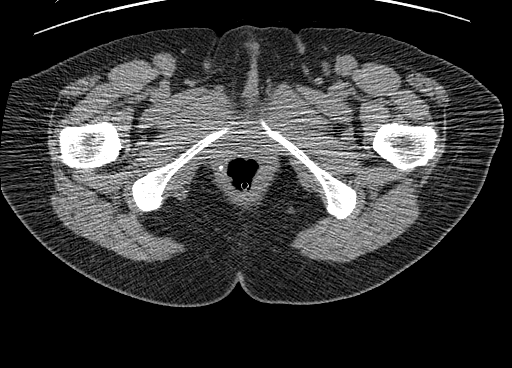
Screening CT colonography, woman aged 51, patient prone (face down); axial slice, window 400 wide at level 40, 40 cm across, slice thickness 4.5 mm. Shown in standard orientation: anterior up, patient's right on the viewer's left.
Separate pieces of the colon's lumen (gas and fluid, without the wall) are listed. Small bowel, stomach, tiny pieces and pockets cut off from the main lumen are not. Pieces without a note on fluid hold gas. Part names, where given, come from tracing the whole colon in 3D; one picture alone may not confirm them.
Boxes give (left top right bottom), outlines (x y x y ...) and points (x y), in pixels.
Level: about 19 cm below the top of the iliac crests. The open lumen of the colon shows in one place.
Rectum at outline (241 160 245 163 252 161 256 165 252 171 249 182 247 180 242 180 239 183 238 187 234 176 231 175 229 171 231 164 233 162): 1.4 cm wide.